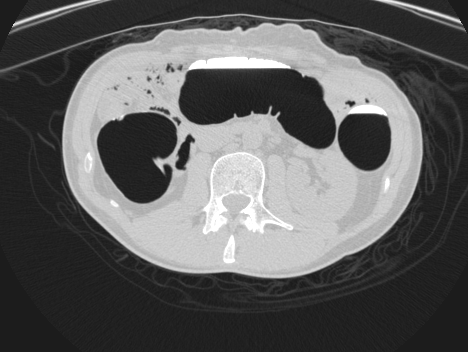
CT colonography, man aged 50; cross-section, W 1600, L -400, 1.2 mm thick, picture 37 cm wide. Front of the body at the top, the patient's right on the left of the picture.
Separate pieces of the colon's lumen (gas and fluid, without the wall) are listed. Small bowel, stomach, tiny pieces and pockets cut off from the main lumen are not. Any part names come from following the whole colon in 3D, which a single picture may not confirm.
Pixels: a box is [left, top, right, bottom], an outline [x, y, x, y, ...], a point [x, y].
Position: prone (lying on the front), as the fluid layers on the front side.
The slice lies about 7 cm above the iliac crests. The open lumen of the colon shows in 3 places.
1. Ascending colon near the hepatic flexure, on the patient's right: [98, 113, 176, 202]; 4.2 cm wide; gas only.
2. Transverse colon, across the midline: outline [223, 57, 275, 61, 289, 66, 302, 78, 314, 79, 334, 120, 332, 141, 325, 147, 314, 147, 290, 134, 278, 119, 281, 112, 271, 113, 271, 104, 266, 113, 252, 109, 242, 116, 234, 112, 220, 122, 190, 120, 179, 103, 189, 67, 197, 61]; 4.7 cm wide; about 10% fluid, contrast-tagged, about 1170 HU, up to 11 mm deep, fluid at [189, 57, 289, 70].
3. Descending colon, on the patient's left: [338, 105, 389, 169]; 4.0 cm wide; about 10% fluid, contrast-tagged, about 1280 HU, up to 10 mm deep, fluid at [349, 105, 386, 117].
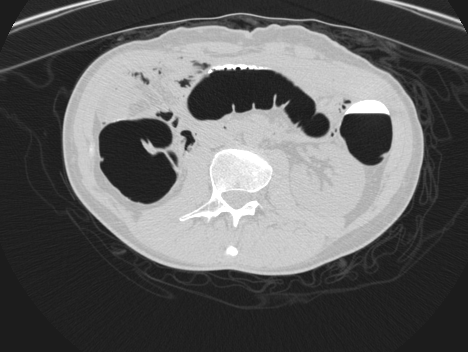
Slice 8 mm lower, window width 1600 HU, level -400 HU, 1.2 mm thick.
3 separate pieces of colon lumen.
1. Ascending colon near the hepatic flexure, on the patient's right: [99, 119, 175, 202]; 3.7 cm wide; gas only.
2. Transverse colon, across the midline: outline [225, 64, 266, 67, 285, 78, 312, 100, 313, 116, 321, 114, 326, 118, 326, 131, 317, 136, 305, 132, 300, 121, 294, 122, 285, 109, 290, 100, 278, 105, 276, 93, 269, 108, 256, 107, 253, 101, 249, 109, 236, 111, 233, 102, 231, 110, 218, 118, 195, 117, 189, 109, 189, 96, 210, 76, 213, 66]; 3.1 cm wide; about 5% fluid, tagged bright, near 660 HU, up to 8 mm deep, fluid at [209, 64, 263, 73].
3. Descending colon, on the patient's left: [340, 100, 391, 164]; 3.8 cm wide; 20% of it is fluid, contrast-tagged, about 1260 HU, up to 13 mm deep, fluid at [346, 100, 388, 115].
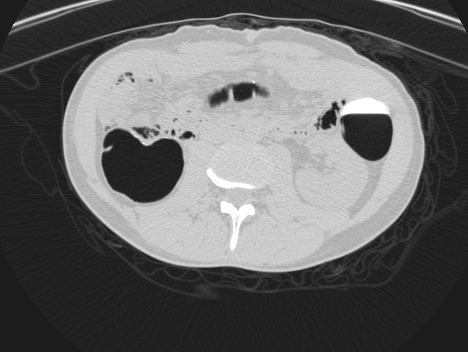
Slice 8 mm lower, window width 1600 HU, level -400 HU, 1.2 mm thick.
4 separate pieces of colon lumen.
1. Ascending colon, on the patient's right: [102, 129, 183, 201]; 4.3 cm wide; gas-filled, no fluid.
2. Transverse colon, near the midline: [211, 90, 226, 103]; 0.6 cm wide; no fluid.
3. Transverse colon, near the midline: [234, 84, 258, 100]; 1.2 cm wide; no fluid.
4. Descending colon, on the patient's left: [341, 98, 391, 159]; 3.7 cm wide; fluid fills about 25%, tagged (1260 HU), up to 15 mm deep, fluid at [342, 98, 389, 116].